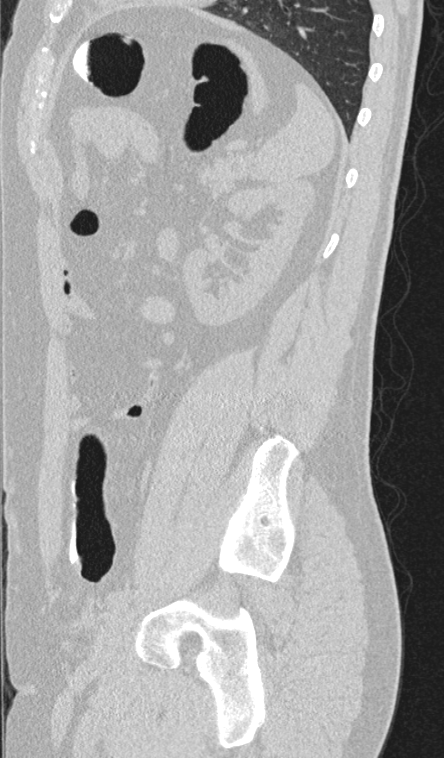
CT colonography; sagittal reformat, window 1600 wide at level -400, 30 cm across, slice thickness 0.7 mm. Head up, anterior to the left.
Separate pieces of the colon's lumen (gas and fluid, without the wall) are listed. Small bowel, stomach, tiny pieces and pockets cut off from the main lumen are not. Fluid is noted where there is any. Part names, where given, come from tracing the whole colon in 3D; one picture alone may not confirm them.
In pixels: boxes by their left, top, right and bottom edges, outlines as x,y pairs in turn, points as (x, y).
Position: prone (lying on the front), as the fluid layers on the front side.
The plane lies 6 cm left of the midline. 3 separate pieces of colon lumen.
Sigmoid colon at outline (88,436,97,439,104,453,101,500,114,545,109,568,97,581,82,575,81,555,77,562,72,562,70,557,73,524,77,523,80,499,73,494,71,486,77,482,81,441): 2.7 cm wide, fluid fills about 5%, tagged (910 HU), up to 6 mm deep, fluid at (l=71, t=482, r=75, b=494) and (l=70, t=524, r=78, b=562). Transverse colon at (l=73, t=33, r=143, b=95): 3.4 cm wide, about 15% fluid, contrast-tagged, about 640 HU, up to 13 mm deep, fluid at (l=73, t=42, r=91, b=80). Descending colon running into the left colic (splenic) flexure at (l=185, t=44, r=246, b=150): 2.8 cm wide.